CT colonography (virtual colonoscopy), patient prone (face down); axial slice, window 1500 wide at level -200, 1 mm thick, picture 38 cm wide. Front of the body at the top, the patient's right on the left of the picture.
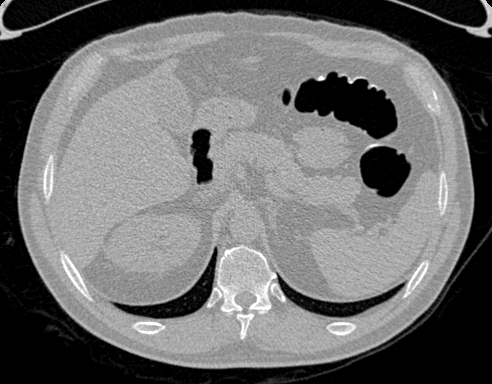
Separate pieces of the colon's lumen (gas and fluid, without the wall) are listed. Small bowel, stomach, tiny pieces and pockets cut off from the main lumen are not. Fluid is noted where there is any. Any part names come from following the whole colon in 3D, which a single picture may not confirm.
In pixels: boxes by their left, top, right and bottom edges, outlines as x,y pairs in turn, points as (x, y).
Level: about 16 cm above the iliac crests. Colon lumen: 2 pieces.
Splenic flexure running into the transverse colon, on the patient's left, at outline (333,72,338,78,345,77,350,85,362,79,367,82,368,90,383,91,384,98,394,108,395,128,376,138,366,129,338,119,333,110,320,115,316,108,312,111,297,109,295,100,301,85,313,79,324,81): 3.0 cm wide, gas, with bright residue at its wall. Descending colon near the splenic flexure, on the patient's left, at (l=360, t=147, r=409, b=196): 3.2 cm wide, gas-filled; some tagged residue lies along the wall.